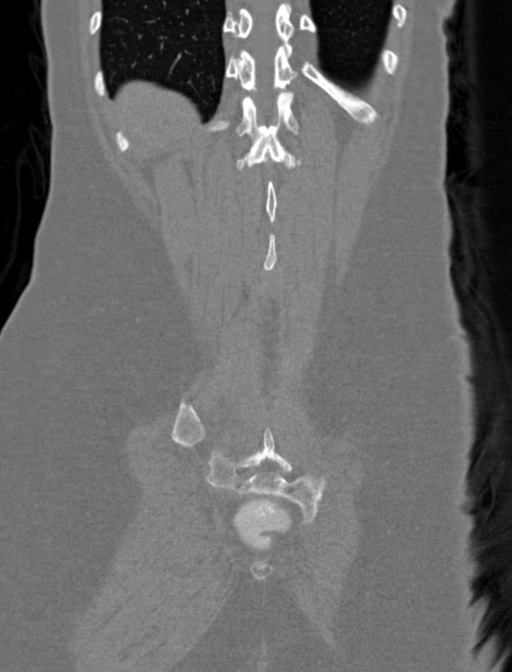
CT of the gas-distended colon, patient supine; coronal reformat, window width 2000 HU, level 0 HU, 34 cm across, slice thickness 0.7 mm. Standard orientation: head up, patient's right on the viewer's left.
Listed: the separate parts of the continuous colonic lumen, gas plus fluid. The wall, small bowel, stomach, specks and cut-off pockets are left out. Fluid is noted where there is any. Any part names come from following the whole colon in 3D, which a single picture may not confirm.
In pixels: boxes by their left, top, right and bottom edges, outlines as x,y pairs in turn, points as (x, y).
The open lumen of the colon shows in one place.
| Part | Side | Place | Width | Content |
| --- | --- | --- | --- | --- |
| rectum near the sigmoid colon | near the midline | (l=234, t=499, r=292, b=549) | 2.1 cm | fluid-filled, almost no gas, tagged (360 HU) |